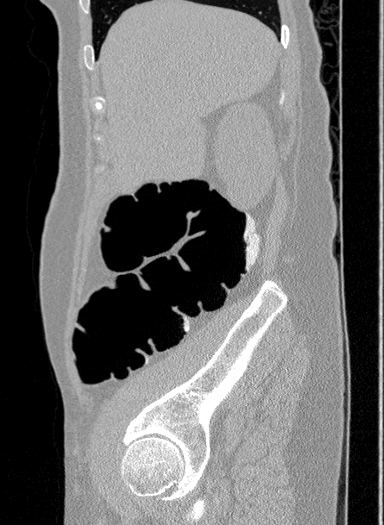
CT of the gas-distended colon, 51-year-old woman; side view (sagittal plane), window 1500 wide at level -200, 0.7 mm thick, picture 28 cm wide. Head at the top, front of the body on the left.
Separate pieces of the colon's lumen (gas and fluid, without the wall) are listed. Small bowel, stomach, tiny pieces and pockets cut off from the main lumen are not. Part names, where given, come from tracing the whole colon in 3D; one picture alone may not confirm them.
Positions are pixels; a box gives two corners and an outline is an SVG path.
The fluid lies against the posterior wall of the bowel, so the patient is supine (face up).
The plane lies 8 cm right of the midline. Colon lumen: one piece.
1. Stretch from the hepatic flexure to the cecum: outline M188 180L205 182L251 217L260 238L254 262L232 287L220 283L226 293L218 308L206 310L198 300L199 312L191 316L170 306L182 319L178 327L184 333L176 344L161 351L149 337L151 353L134 349L147 363L127 365L122 378L110 371L99 382L85 383L73 336L76 328L86 333L78 316L90 297L104 287L115 289L118 276L129 273L150 291L140 270L160 257L174 256L190 272L179 251L207 230L189 234L201 209L188 210L184 233L167 250L115 271L101 245V230L112 229L105 223L111 203L124 196L137 202L135 194L146 184H155L158 194L163 183Z; 4.7 cm wide; a little fluid, contrast-tagged, about 360 HU, up to 14 mm deep, fluid at x1=242 y1=213 x2=260 y2=270.